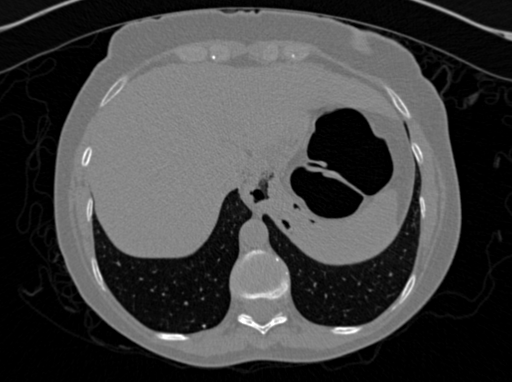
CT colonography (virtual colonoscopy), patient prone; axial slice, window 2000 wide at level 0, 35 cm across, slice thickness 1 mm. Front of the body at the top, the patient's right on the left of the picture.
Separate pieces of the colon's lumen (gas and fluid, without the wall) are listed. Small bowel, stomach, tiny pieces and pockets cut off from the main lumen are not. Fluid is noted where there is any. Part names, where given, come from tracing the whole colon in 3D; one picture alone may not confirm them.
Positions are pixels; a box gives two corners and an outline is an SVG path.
Height: about 18 cm above the top of the iliac crests. 2 separate pieces of colon lumen.
Splenic flexure, on the patient's left, at outline M301 167L308 172H319L326 178L342 183L359 194L362 199L354 211L344 216L326 217L315 213L291 184L293 172Z: 2.6 cm wide. Splenic flexure, on the patient's left, at outline M340 109L358 112L373 135L386 145L391 174L372 194H366L338 171L327 168L326 161L308 155L317 120Z: 3.9 cm wide.